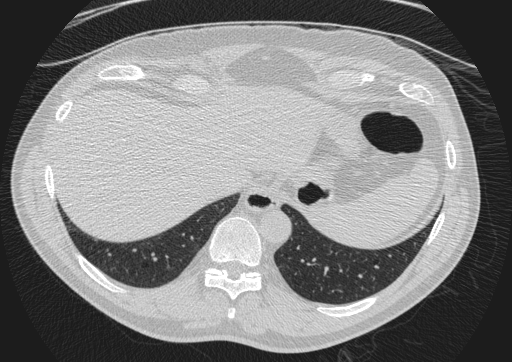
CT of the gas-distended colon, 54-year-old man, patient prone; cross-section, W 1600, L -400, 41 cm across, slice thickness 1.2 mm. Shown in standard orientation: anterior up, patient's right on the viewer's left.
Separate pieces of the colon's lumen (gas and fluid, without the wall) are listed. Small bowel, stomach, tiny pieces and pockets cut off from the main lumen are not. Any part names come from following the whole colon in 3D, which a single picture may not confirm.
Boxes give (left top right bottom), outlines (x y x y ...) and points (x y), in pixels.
Height: about 21 cm above the top of the iliac crests. The open lumen of the colon shows in one place.
1. Splenic flexure, on the patient's left: (361 113 422 152); 2.9 cm wide; filled with gas.
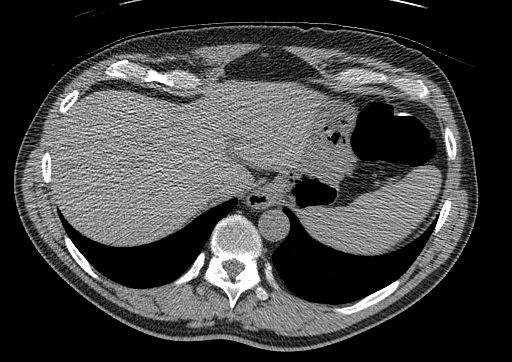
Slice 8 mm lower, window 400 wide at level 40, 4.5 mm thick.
One piece of colon lumen.
1. Splenic flexure, on the patient's left: (353 105 430 162); 3.7 cm wide; gas-filled; some tagged residue lies along the wall.
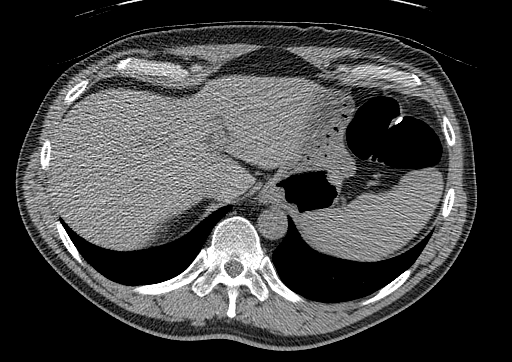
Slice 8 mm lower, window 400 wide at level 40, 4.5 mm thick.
The open lumen of the colon shows in one place.
1. Splenic flexure, on the patient's left: outline (381 98 394 101 398 111 388 121 384 133 407 117 424 123 439 144 439 156 434 163 418 167 396 165 379 160 378 156 373 159 374 152 365 158 352 150 348 143 348 128 364 105); 3.7 cm wide; gas, with bright residue at its wall.